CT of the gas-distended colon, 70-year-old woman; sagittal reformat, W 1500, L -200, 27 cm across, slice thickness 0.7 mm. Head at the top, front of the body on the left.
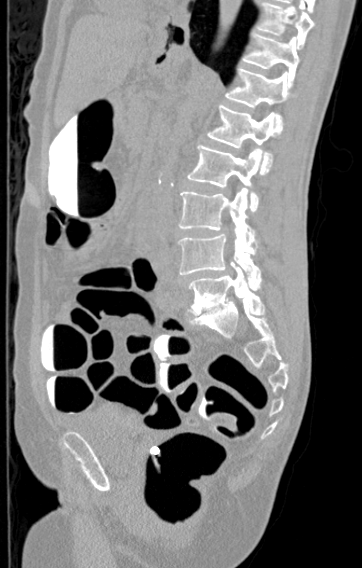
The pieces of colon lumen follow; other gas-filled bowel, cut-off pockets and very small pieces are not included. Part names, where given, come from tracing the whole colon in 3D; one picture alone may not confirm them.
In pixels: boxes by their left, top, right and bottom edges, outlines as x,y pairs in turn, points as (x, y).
Position: prone, as the fluid layers on the anterior side.
The plane lies 1 cm left of the midline. The open lumen of the colon shows in 8 places.
Sigmoid colon at (l=41, t=324, r=92, b=411): 3.1 cm wide, about 25% fluid, tagged bright, near 700 HU, fluid at outline (51,325,54,329,54,368,58,371,63,370,66,372,64,376,57,376,55,379,54,403,50,403,47,392,44,388,44,382,50,372,43,363,41,346,44,333). Transverse colon at (l=47, t=100, r=114, b=217): 3.8 cm wide, 40% of it is fluid, tagged bright, near 1160 HU, up to 25 mm deep, fluid at (l=47, t=115, r=79, b=213). Rectum at outline (183,433,212,440,224,449,225,457,213,472,188,481,199,494,198,507,182,520,171,522,146,501,147,462,150,456,155,470,160,473,161,465,156,455,161,456,161,449,158,446): 3.4 cm wide, gas-filled; some tagged residue lies along the wall. Sigmoid colon at (l=154, t=335, r=188, b=358): 1.6 cm wide, about 50% fluid, tagged bright, near 770 HU, up to 13 mm deep, fluid at (l=154, t=335, r=170, b=358). Sigmoid colon at (l=158, t=364, r=190, b=388): 1.6 cm wide, fluid fills about 40%, tagged (690 HU), up to 9 mm deep, fluid at (l=158, t=364, r=169, b=388). Sigmoid colon at outline (192,384,195,384,196,386,195,398,190,404,189,409,185,411,181,409,178,405,177,397,180,396): 1.0 cm wide, gas only. Sigmoid colon at outline (210,387,216,387,225,391,245,407,253,418,253,425,248,430,239,434,240,432,237,425,238,417,236,415,225,411,213,411,208,414,198,413,197,408,200,406,202,399,206,398,206,392): 1.7 cm wide, fluid fills about 10%, tagged (780 HU), up to 12 mm deep, fluid at (l=197, t=399, r=212, b=413). Sigmoid colon at outline (221,356,228,356,234,359,258,380,266,393,265,403,261,407,255,406,235,388,220,381,209,372,210,365): 1.9 cm wide, no fluid.